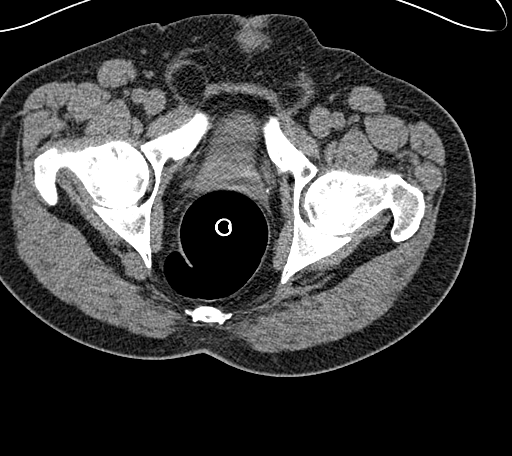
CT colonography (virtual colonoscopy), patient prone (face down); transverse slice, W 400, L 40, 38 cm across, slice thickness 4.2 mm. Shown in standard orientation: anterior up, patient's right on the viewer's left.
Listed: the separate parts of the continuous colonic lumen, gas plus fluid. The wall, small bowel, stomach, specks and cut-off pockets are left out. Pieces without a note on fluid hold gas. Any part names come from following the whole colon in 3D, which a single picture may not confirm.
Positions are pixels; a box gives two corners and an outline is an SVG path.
The slice lies about 16 cm below the iliac crests. One piece of colon lumen.
1. Rectum: x1=166 y1=193 x2=266 y2=297 (less an island that is not lumen, at outline M220 216H227L231 219L233 224L232 233L224 238L218 236L213 230V224Z); 4.0 cm wide; gas, with bright residue at its wall.